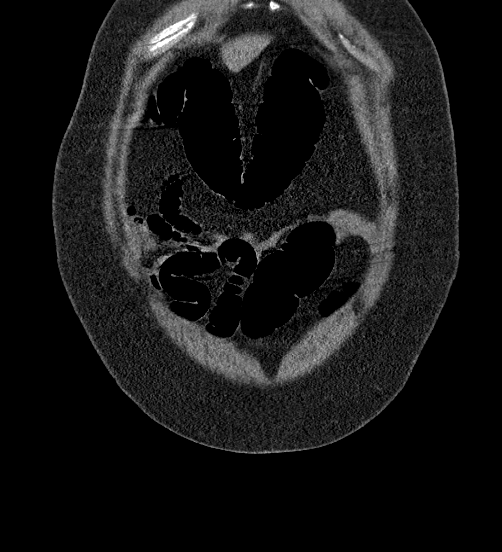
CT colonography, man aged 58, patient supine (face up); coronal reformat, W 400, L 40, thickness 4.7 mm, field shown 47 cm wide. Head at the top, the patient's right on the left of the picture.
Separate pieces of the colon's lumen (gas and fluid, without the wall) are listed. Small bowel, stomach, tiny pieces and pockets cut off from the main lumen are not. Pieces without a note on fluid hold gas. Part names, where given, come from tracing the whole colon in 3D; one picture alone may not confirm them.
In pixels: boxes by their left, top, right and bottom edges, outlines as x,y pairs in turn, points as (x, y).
Colon lumen: 3 pieces.
1. Transverse colon near the splenic flexure and hepatic flexure, across the midline: outline (289,51,304,55,326,78,320,86,306,78,322,107,322,125,314,129,311,153,279,193,260,205,241,205,211,187,189,159,180,118,188,87,167,121,159,91,193,60,207,62,226,80,226,104,238,130,230,140,239,142,243,185,248,165,255,162,254,139,265,136,258,130,259,109,274,105,265,100,265,86,281,77,274,73,275,63); 4.9 cm wide.
2. Sigmoid colon, on the patient's left: outline (309,224,321,224,329,230,332,239,326,244,333,253,331,268,311,291,302,296,292,293,297,302,285,320,266,332,251,333,244,325,244,300,255,282,259,265,271,254,285,253,283,245,290,243,290,235); 4.5 cm wide.
3. Sigmoid colon, on the patient's left: (l=324, t=294, r=342, b=311); 0.8 cm wide.